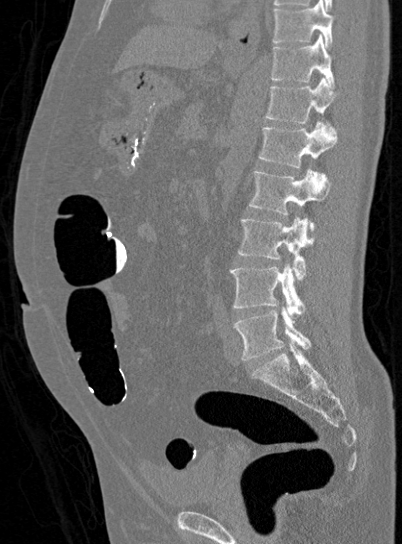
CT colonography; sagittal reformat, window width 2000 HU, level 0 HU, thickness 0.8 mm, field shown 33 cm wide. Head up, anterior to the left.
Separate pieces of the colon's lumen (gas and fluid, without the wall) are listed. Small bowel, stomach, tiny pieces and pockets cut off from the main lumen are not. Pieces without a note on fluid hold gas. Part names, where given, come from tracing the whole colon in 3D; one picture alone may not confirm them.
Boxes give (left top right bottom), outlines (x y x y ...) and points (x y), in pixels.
Position: supine, as the fluid layers on the posterior side.
The plane lies 1 cm left of the midline. The open lumen of the colon shows in 5 places.
| Part | Place | Width | Content |
| --- | --- | --- | --- |
| transverse colon | (54 195 126 285) | 4.5 cm | 10% of it is fluid, tagged bright, near 1120 HU, up to 12 mm deep, fluid at (104 216 111 237) and (113 237 126 273) |
| sigmoid colon | outline (82 288 98 289 109 310 109 330 124 388 120 401 115 404 106 405 95 395 79 363 82 352 74 350 68 333 69 299 75 290) | 3.6 cm | gas, with bright residue at its wall |
| sigmoid colon | (166 439 192 468) | 2.0 cm | gas-filled; some tagged residue lies along the wall |
| sigmoid colon near the rectum | outline (209 392 243 394 273 402 292 412 317 437 303 442 260 443 237 428 209 423 196 411 196 402) | 3.5 cm | gas |
| rectum | outline (302 449 324 451 331 459 332 474 317 488 281 493 270 507 274 514 271 531 257 531 250 522 242 493 245 469 261 457) | 3.5 cm | gas |